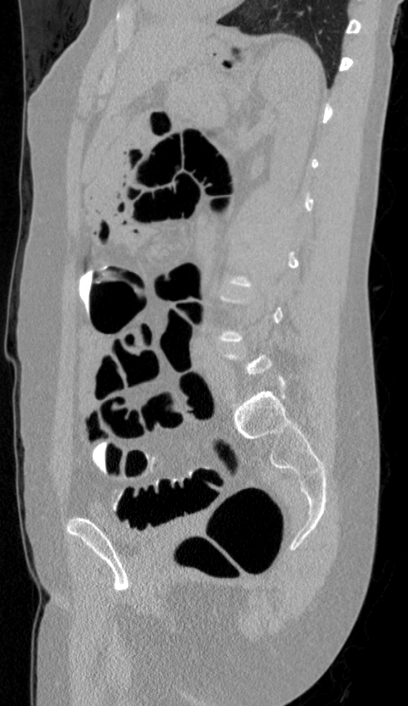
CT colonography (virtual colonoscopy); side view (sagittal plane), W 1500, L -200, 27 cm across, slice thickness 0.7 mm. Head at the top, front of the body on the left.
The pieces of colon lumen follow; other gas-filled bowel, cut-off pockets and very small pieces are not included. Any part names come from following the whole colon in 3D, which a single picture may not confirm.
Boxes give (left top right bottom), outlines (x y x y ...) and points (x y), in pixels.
The fluid lies against the anterior wall of the bowel, so the patient is prone (face down).
The plane lies 3 cm left of the midline. Colon lumen: 8 pieces.
Transverse colon at outline (89 271 93 272 92 285 123 282 129 285 139 300 145 301 141 309 115 332 100 331 87 314 80 295 79 280): 3.0 cm wide, 15% of it is fluid, tagged (900 HU), up to 10 mm deep, fluid at (79 271 93 314). Sigmoid colon at (93 444 120 473): 1.6 cm wide, fluid fills about 55%, tagged bright, near 840 HU, up to 11 mm deep, fluid at (93 444 108 471). Sigmoid colon at outline (199 469 212 471 221 480 219 486 202 479 217 494 206 506 193 512 184 510 183 515 176 515 154 526 148 521 141 529 136 525 131 526 127 517 121 520 117 512 126 489 132 489 133 497 138 496 141 489 146 491 149 487 158 494 159 484 164 479 172 489 176 482 182 489 184 480 190 480): 1.9 cm wide, gas-filled; some tagged residue lies along the wall. Transverse colon at (124 272 142 286): 0.5 cm wide, filled with gas. Sigmoid colon at (126 451 146 476): 1.2 cm wide, no fluid. Rectum at outline (193 538 206 540 236 569 238 575 229 577 215 576 197 567 180 564 177 560 176 551 184 541): 1.9 cm wide, gas only. Rectum at (207 489 281 572): 4.3 cm wide, gas only. Sigmoid colon at (218 444 234 467): 0.6 cm wide, gas only.